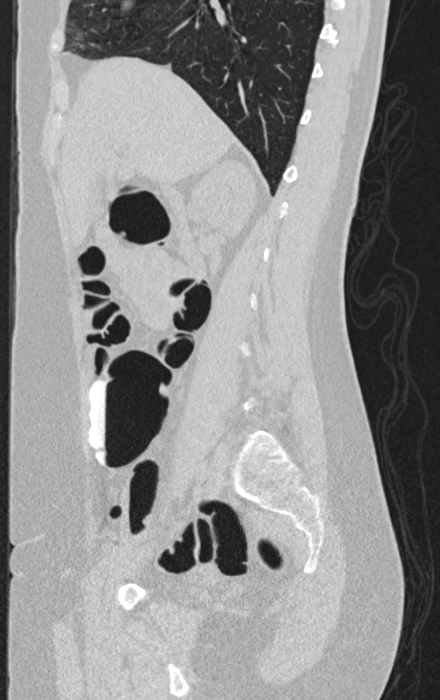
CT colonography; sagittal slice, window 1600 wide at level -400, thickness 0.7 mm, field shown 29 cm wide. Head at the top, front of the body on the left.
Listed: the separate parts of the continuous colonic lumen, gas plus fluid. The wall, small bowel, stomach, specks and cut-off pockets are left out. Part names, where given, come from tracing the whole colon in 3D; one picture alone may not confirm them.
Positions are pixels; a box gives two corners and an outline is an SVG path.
The fluid lies against the front wall of the bowel, so the patient is prone.
The plane lies 4 cm right of the midline. Colon lumen: 3 pieces.
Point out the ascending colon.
x1=89 y1=351 x2=170 y2=466, 4.8 cm wide, 20% of it is fluid, tagged bright, near 480 HU, up to 14 mm deep, fluid at x1=89 y1=375 x2=109 y2=465.
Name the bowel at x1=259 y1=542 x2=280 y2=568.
Upper rectum or lowest sigmoid colon, 0.9 cm wide, gas only.
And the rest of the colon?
Right colic (hepatic) flexure, x1=107 y1=192 x2=169 y2=244, 2.9 cm wide, no fluid.